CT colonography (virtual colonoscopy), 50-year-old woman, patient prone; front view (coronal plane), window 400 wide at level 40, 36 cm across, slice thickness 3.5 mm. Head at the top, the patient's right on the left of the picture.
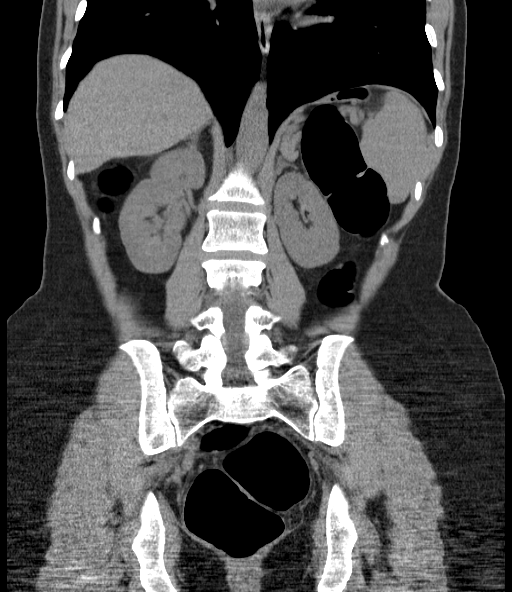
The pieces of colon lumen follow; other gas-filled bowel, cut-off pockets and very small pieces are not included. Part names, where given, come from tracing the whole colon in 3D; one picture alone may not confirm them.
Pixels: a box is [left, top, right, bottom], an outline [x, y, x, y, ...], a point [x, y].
6 separate pieces of colon lumen.
1. Hepatic flexure, on the patient's right: [104, 174, 123, 189]; 1.0 cm wide; gas-filled, no fluid.
2. Rectum, near the midline: outline [210, 471, 223, 474, 239, 494, 276, 516, 283, 527, 280, 533, 251, 552, 234, 554, 190, 529, 185, 519, 188, 496, 199, 477]; 4.1 cm wide; gas only.
3. Sigmoid colon, near the midline: outline [226, 427, 237, 427, 242, 429, 243, 433, 238, 439, 225, 447, 207, 447, 205, 442, 207, 437, 213, 435, 217, 431, 221, 431]; 1.2 cm wide; gas-filled, no fluid.
4. Upper rectum or lowest sigmoid colon, near the midline: outline [266, 433, 290, 445, 305, 467, 307, 488, 304, 495, 283, 509, 254, 496, 225, 467, 226, 460, 246, 448, 258, 435]; 4.2 cm wide; gas only.
5. Descending colon running into the left colic (splenic) flexure, on the patient's left: outline [325, 106, 336, 113, 356, 141, 365, 166, 353, 178, 361, 179, 369, 169, 383, 183, 385, 193, 380, 198, 386, 200, 387, 209, 382, 222, 367, 223, 358, 230, 345, 228, 329, 202, 337, 191, 325, 194, 305, 164, 302, 141, 306, 126, 316, 111]; 3.8 cm wide; filled with gas.
6. Descending colon, on the patient's left: [321, 271, 347, 300]; 1.6 cm wide; filled with gas.